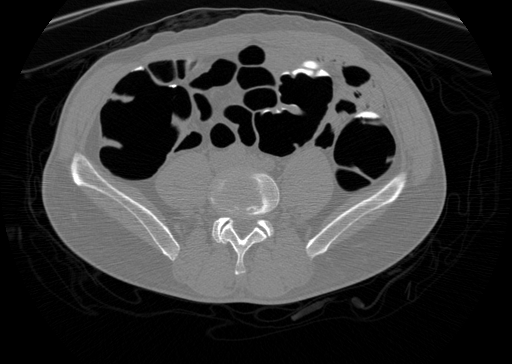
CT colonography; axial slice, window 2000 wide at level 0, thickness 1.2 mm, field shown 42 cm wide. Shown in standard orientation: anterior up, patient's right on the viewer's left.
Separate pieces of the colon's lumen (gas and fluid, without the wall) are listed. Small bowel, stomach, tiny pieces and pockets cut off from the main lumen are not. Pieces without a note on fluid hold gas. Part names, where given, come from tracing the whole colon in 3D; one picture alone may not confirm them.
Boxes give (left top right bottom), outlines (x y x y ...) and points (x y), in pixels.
The fluid lies against the front wall of the bowel, so the patient is prone (lying on the front).
Level: about 2 cm below the top of the iliac crests. The open lumen of the colon shows in 4 places.
Cecum near the ascending colon, on the patient's right, at (100 71 190 179): 4.4 cm wide, gas-filled; some tagged residue lies along the wall. Sigmoid colon, on the patient's left, at outline (307 61 317 63 331 81 331 98 323 115 311 137 301 145 293 142 294 149 290 153 281 156 261 150 255 114 261 116 269 112 274 115 283 111 298 116 304 114 296 103 281 100 279 88 283 83 283 72 300 68): 3.5 cm wide, about 10% fluid, tagged bright, near 870 HU, up to 15 mm deep, fluid at (283 61 329 78). Junction of the sigmoid and descending colon, on the patient's left, at (334 112 394 178): 3.7 cm wide, about 5% fluid, tagged (870 HU), up to 11 mm deep, fluid at (355 112 380 125). Descending colon, on the patient's left, at outline (339 170 353 172 366 179 369 183 353 190 347 190 340 185 337 179 336 174): 1.6 cm wide.